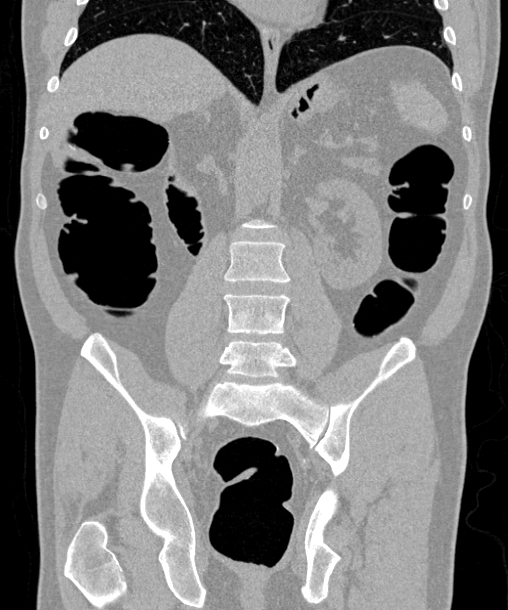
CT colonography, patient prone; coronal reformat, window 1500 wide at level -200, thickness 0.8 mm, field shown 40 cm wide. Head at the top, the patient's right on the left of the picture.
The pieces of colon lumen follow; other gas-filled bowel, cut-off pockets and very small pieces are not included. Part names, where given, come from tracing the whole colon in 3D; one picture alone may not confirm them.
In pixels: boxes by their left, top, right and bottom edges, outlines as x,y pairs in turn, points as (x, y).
Colon lumen: 6 pieces.
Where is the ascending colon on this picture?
Ascending colon near the cecum, on the patient's right, (l=58, t=175, r=156, b=307), 6.1 cm wide, filled with gas; on the patient's right, (l=66, t=161, r=97, b=172), 0.9 cm wide, gas-filled, no fluid.
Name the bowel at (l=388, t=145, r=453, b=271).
Descending colon near the splenic flexure, 3.9 cm wide, gas-filled, no fluid.
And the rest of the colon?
Transverse colon running into the right colic (hepatic) flexure, on the patient's right, (l=69, t=113, r=168, b=170), 3.7 cm wide, gas-filled, no fluid.
Rectum, near the midline, (l=209, t=437, r=292, b=566), 5.6 cm wide, gas-filled, no fluid.
Descending colon, on the patient's left, outline (383,280,396,282,411,294,413,301,406,311,387,327,376,334,364,335,359,333,355,327,355,315,366,296,370,295,374,298,378,296,374,289), 2.6 cm wide, gas-filled, no fluid.